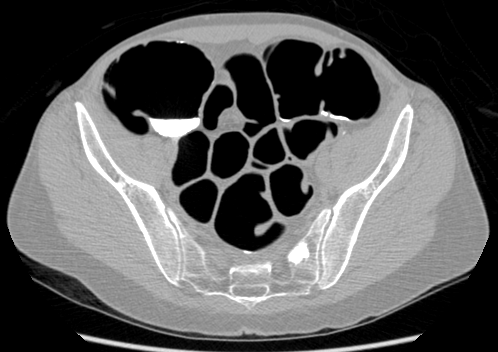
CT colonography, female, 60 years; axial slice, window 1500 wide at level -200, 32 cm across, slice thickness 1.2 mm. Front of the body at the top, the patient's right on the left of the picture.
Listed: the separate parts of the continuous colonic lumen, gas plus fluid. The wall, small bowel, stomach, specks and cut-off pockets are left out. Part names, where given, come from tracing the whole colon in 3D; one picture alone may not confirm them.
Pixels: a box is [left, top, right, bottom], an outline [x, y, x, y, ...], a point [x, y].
Patient supine (lying on the back): fluid settles along the posterior wall.
The slice lies about 7 cm below the iliac crests. The open lumen of the colon shows in 5 places.
1. Cecum, on the patient's right: [103, 41, 213, 136]; 4.9 cm wide; about 10% fluid, tagged (1550 HU), up to 14 mm deep, fluid at [150, 116, 198, 136].
2. Sigmoid colon, near the midline: outline [246, 174, 262, 177, 264, 189, 258, 193, 271, 212, 269, 218, 254, 225, 254, 236, 264, 235, 275, 223, 282, 228, 274, 239, 253, 250, 231, 244, 215, 228, 223, 194]; 2.8 cm wide; gas-filled, no fluid.
3. Transverse colon, on the patient's left: [267, 40, 379, 121]; 3.5 cm wide; a little fluid, tagged bright, near 940 HU, fluid at [322, 110, 347, 119].
4. Sigmoid colon, on the patient's left: [270, 165, 312, 215]; 1.9 cm wide; no fluid.
5. Sigmoid colon, on the patient's left: outline [302, 120, 319, 121, 325, 124, 333, 123, 336, 126, 335, 135, 331, 128, 327, 126, 324, 137, 304, 158, 298, 157, 291, 151, 284, 132, 286, 130, 291, 132, 294, 125]; 1.9 cm wide; gas-filled, no fluid.